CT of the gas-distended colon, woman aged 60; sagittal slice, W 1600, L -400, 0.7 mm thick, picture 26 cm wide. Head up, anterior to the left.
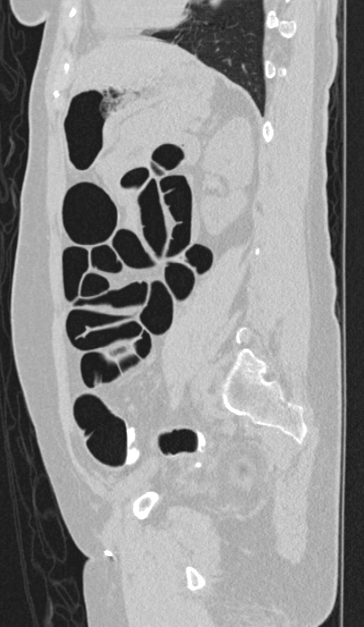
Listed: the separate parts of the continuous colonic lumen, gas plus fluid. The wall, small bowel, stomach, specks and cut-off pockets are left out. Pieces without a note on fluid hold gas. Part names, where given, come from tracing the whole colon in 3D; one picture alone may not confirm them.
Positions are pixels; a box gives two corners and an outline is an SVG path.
Position: supine, as the fluid layers on the posterior side.
The plane lies 4 cm left of the midline. 3 separate pieces of colon lumen.
1. Transverse colon: x1=63 y1=183 x2=116 y2=244; 3.7 cm wide.
2. Sigmoid colon: outline M85 395L97 398L112 415L132 427V445L137 455L131 462L111 465L102 462L92 453L87 441L93 432L86 434L74 414L76 400Z; 2.9 cm wide; 15% of it is fluid, tagged (710 HU), up to 10 mm deep, fluid at x1=124 y1=424 x2=137 y2=463.
3. Sigmoid colon: x1=159 y1=430 x2=204 y2=454; 1.5 cm wide; 15% of it is fluid, tagged (520 HU), up to 7 mm deep, fluid at x1=195 y1=433 x2=204 y2=450.